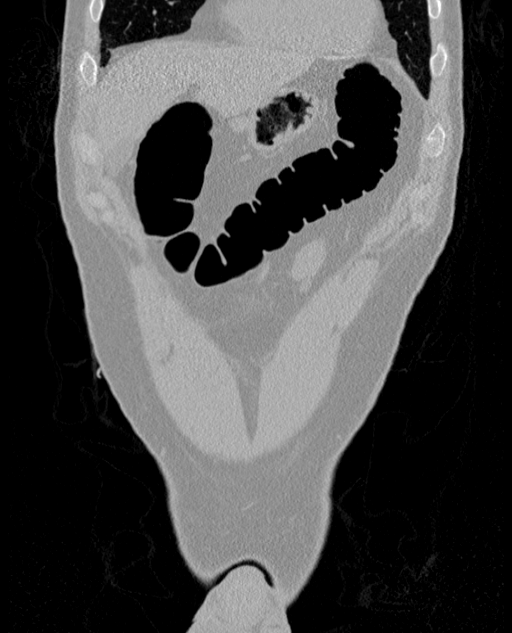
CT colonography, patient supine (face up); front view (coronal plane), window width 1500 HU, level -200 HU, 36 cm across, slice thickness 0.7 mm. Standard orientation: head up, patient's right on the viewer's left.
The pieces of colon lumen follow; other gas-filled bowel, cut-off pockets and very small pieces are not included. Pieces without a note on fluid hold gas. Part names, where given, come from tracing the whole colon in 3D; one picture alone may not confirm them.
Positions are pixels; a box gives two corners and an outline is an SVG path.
Colon lumen: 3 pieces.
Transverse colon near the right colic (hepatic) flexure, on the patient's right, at x1=135 y1=102 x2=211 y2=236: 4.8 cm wide. Transverse colon, on the patient's right, at x1=165 y1=232 x2=198 y2=271: 2.0 cm wide. Transverse colon near the left colic (splenic) flexure, across the midline, at outline M360 64L374 67L399 94L394 162L385 171L380 167L375 186L358 197L348 202L341 197L340 206L330 210L323 203L324 214L314 220L303 216L302 226L289 229L282 245L263 248L253 267L216 284H200L195 270L205 247L212 245L227 264L217 240L231 236L225 223L237 206L248 204L257 212L253 202L262 204L256 197L262 183L281 184L285 168L294 172L296 159L320 149L336 161V141L354 148L353 141L339 136L342 117L335 99L346 69Z: 4.1 cm wide.